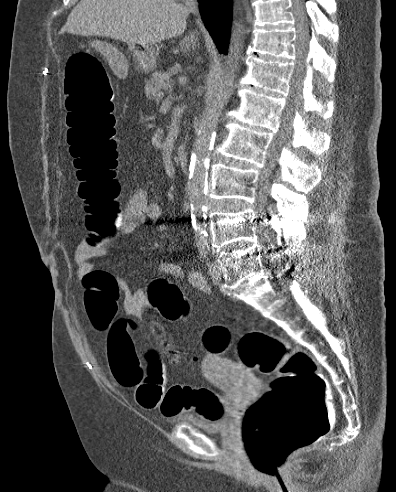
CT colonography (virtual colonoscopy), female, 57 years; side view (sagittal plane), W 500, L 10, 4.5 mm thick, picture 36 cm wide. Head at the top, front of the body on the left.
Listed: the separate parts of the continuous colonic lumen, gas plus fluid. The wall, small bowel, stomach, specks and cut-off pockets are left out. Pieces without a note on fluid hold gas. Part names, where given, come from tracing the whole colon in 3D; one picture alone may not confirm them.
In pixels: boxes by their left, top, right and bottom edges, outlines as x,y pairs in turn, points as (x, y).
Patient supine (face up): fluid settles along the back wall.
The plane lies in the midline. The open lumen of the colon shows in 5 places.
1. Transverse colon: (l=65, t=54, r=119, b=233); 3.6 cm wide; gas, with bright residue at its wall.
2. Sigmoid colon: outline (157,280,163,280,164,284,167,286,176,287,181,293,181,298,186,308,182,310,174,319,164,316,157,304,153,303,150,299,149,292,152,286,151,285); 2.3 cm wide.
3. Sigmoid colon: (l=204, t=327, r=228, b=352); 2.0 cm wide.
4. Upper rectum or lowest sigmoid colon: (l=240, t=333, r=283, b=371); 2.5 cm wide.
5. Rectum: outline (299,353,314,367,309,373,329,384,333,425,324,437,293,448,278,463,260,434,262,426,255,425,252,430,260,439,272,473,268,473,255,466,246,446,247,411,274,390,272,384,278,379,303,375,294,370,282,371); 5.8 cm wide; fluid fills about 5%, contrast-tagged, about 380 HU, fluid at (l=321, t=379, r=334, b=429).